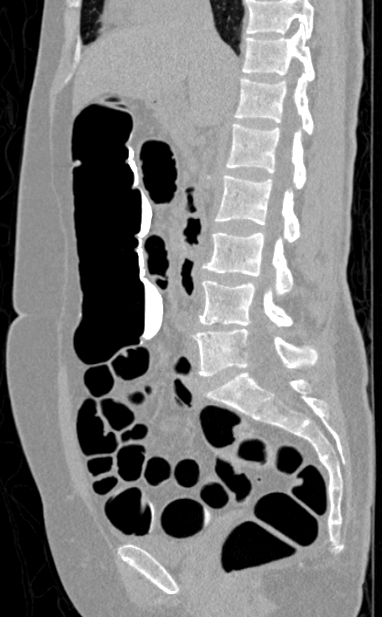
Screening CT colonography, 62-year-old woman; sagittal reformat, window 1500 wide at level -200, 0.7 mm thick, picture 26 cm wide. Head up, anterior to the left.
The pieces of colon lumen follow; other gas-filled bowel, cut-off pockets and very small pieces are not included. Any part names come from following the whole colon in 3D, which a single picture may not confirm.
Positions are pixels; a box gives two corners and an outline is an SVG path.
The fluid lies against the posterior wall of the bowel, so the patient is supine (face up).
The plane lies in the midline. The open lumen of the colon shows in 9 places.
Transverse colon at x1=72 y1=104 x2=162 y2=363: 5.2 cm wide, fluid fills about 10%, tagged (1320 HU), fluid at x1=126 y1=124 x2=136 y2=143, x1=125 y1=146 x2=137 y2=185 and outline M139 190L143 191L151 208L148 231L141 239L145 272L143 276L156 288L162 303L160 326L149 339L143 342H139V337L144 329V286L139 278L138 254L134 251V248L138 245V240L134 235L139 232L141 223V191Z. Sigmoid colon at x1=105 y1=488 x2=150 y2=534: 2.1 cm wide, gas-filled; some tagged residue lies along the wall. Sigmoid colon at x1=162 y1=499 x2=209 y2=536: 2.5 cm wide, 10% of it is fluid, tagged (350 HU), up to 5 mm deep, fluid at x1=202 y1=508 x2=209 y2=526. Sigmoid colon at x1=200 y1=406 x2=239 y2=446: 2.1 cm wide, gas only. Rectum at outline M245 522L255 523L293 548V552L254 566L232 568L227 572L222 562L223 546L233 530Z: 2.8 cm wide, gas only. Sigmoid colon at x1=239 y1=440 x2=263 y2=460: 1.3 cm wide, filled with gas. Rectum at outline M271 493H282L289 496L315 519L316 535L311 542L301 545L268 522L258 518L255 513L258 501Z: 2.3 cm wide, no fluid. Sigmoid colon at x1=278 y1=447 x2=301 y2=472: 1.4 cm wide, filled with gas. Rectosigmoid region at outline M307 466L314 467L323 481L325 490L331 489L332 491L333 499L325 501V508L321 514L314 511L292 491L293 488L299 487L304 483V479L298 477V474Z: 1.8 cm wide, 10% of it is fluid, tagged bright, near 500 HU, up to 6 mm deep, fluid at x1=325 y1=489 x2=333 y2=500.